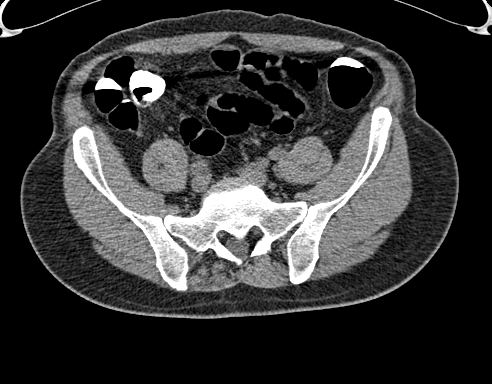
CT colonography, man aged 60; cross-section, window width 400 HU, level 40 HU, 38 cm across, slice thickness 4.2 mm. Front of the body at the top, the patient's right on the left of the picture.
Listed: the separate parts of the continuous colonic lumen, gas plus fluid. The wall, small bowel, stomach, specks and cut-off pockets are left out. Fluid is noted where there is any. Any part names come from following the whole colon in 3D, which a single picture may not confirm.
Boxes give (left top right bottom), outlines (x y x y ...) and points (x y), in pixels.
Position: prone (lying on the front), as the fluid layers on the front side.
Level: about 5 cm below the top of the iliac crests. Colon lumen: 3 pieces.
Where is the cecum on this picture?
On the patient's right, (96 79 120 110), 1.7 cm wide, 35% of it is fluid, tagged bright, near 1680 HU, up to 10 mm deep, fluid at (96 79 118 91); on the patient's right, (110 103 136 127), 1.6 cm wide.
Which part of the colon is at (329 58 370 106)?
Sigmoid-descending junction, 2.8 cm wide, about 15% fluid, tagged (1270 HU), up to 9 mm deep, fluid at (332 58 362 68).